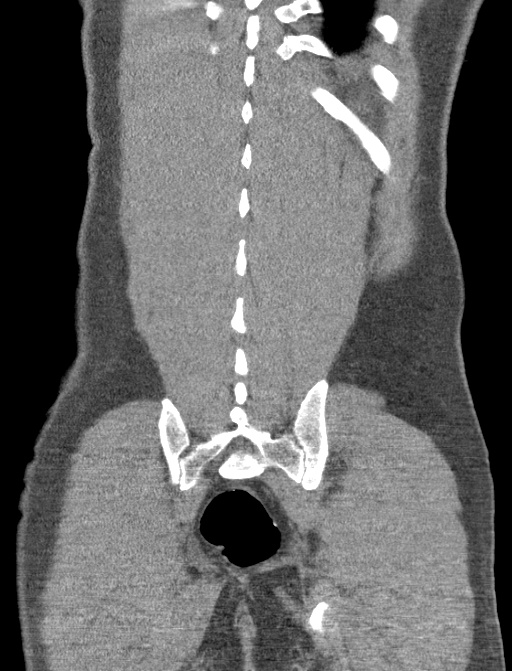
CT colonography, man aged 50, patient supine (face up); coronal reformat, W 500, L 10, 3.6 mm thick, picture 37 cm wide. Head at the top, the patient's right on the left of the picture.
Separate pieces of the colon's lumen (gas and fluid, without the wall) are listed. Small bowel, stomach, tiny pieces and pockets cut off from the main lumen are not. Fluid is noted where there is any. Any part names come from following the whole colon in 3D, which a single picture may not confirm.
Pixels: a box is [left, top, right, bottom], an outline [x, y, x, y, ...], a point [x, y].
Colon lumen: one piece.
| Part | Place | Width |
| --- | --- | --- |
| rectum | [202, 491, 277, 564] | 3.8 cm |